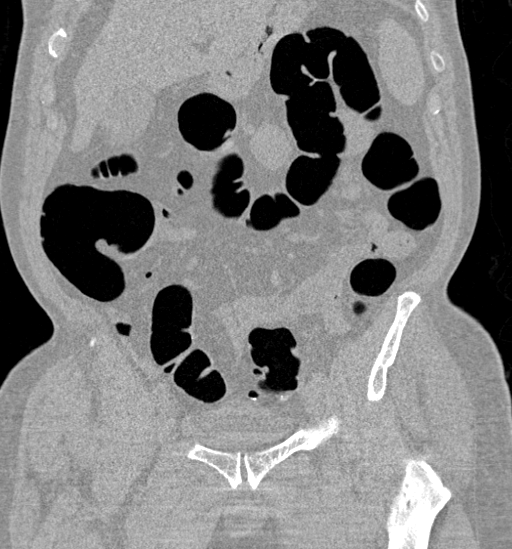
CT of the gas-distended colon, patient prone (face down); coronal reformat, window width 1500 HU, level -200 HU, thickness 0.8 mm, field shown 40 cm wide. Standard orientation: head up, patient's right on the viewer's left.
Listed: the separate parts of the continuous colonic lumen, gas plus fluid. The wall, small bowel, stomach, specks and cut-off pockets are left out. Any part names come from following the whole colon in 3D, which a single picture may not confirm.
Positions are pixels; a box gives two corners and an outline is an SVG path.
Colon lumen: 14 pieces.
1. Cecum near the ascending colon, on the patient's right: x1=41 y1=185 x2=153 y2=300; 4.8 cm wide; no fluid.
2. Transverse colon running into the right colic (hepatic) flexure, on the patient's right: x1=108 y1=156 x2=135 y2=174; 1.3 cm wide; gas-filled, no fluid.
3. Sigmoid colon, on the patient's right: x1=151 y1=286 x2=191 y2=364; 3.0 cm wide; no fluid.
4. Sigmoid colon, on the patient's right: outline M198 349L206 355L209 365L202 369L195 379L198 381L216 371L224 384L223 394L212 402H205L203 399L190 394L178 385L174 379L175 372L186 357Z; 1.9 cm wide; filled with gas.
5. Transverse colon, on the patient's right: x1=178 y1=93 x2=235 y2=150; 3.9 cm wide; gas-filled, no fluid.
6. Transverse colon, on the patient's right: x1=178 y1=171 x2=192 y2=187; 1.0 cm wide; no fluid.
7. Transverse colon, near the midline: x1=212 y1=156 x2=248 y2=216; 1.8 cm wide; filled with gas.
8. Transverse colon, near the midline: outline M278 195L286 196L296 206L298 213L281 217L277 223L265 229L256 228L251 222L247 223V221L251 220V209L256 200L263 196H268L274 201Z; 2.3 cm wide; no fluid.
9. Sigmoid colon, near the midline: x1=249 y1=328 x2=298 y2=389; 2.8 cm wide; filled with gas.
10. Stretch from the descending colon to the transverse colon, on the patient's left: outline M322 28L337 30L358 44L375 80L378 99L361 112L349 106L341 86L334 80L336 49L326 56L325 78L315 77L300 65L301 73L311 79L308 86L325 82L330 87L335 108L328 115L336 117L344 136L343 148L335 154L339 161L329 184L313 203L303 204L288 192L287 174L298 157L319 159L321 155L300 149L287 116L286 101L290 96L274 90L270 73L274 49L282 38L298 34L310 43L307 33Z; 3.3 cm wide; no fluid.
11. Sigmoid-descending junction, on the patient's left: x1=350 y1=259 x2=395 y2=295; 2.8 cm wide; gas only.
12. Descending colon, on the patient's left: x1=362 y1=133 x2=417 y2=188; 3.5 cm wide; filled with gas.
13. Descending colon, on the patient's left: x1=367 y1=108 x2=379 y2=119; 0.7 cm wide; filled with gas.
14. Descending colon, on the patient's left: x1=388 y1=178 x2=440 y2=228; 3.2 cm wide; filled with gas.